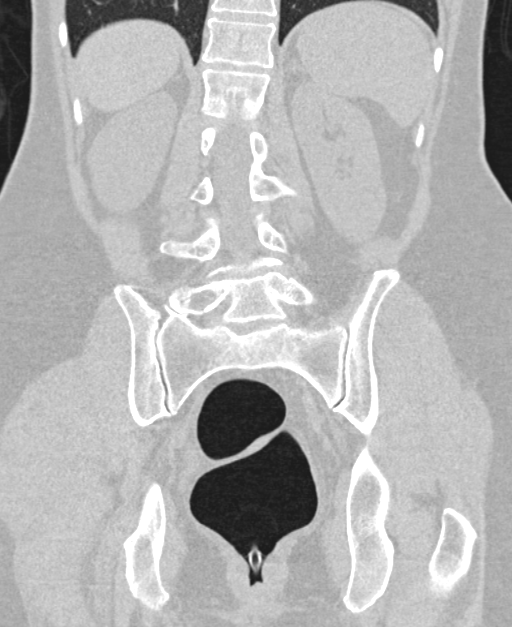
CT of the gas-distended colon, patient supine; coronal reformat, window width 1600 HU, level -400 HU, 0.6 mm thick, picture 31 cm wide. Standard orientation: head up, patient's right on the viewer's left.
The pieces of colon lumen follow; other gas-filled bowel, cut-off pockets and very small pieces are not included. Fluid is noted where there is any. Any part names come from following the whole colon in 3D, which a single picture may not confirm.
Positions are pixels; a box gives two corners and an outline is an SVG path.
The open lumen of the colon shows in 2 places.
| Part | Side | Place | Width |
| --- | --- | --- | --- |
| colon | across the midline | outline M280 433L288 434L306 459L314 485L315 510L309 522L285 533L270 552L263 554L253 543L243 556L220 533L195 517L191 495L204 474L255 454Z | 5.4 cm |
| colon | near the midline | x1=198 y1=381 x2=284 y2=458 | 3.9 cm |